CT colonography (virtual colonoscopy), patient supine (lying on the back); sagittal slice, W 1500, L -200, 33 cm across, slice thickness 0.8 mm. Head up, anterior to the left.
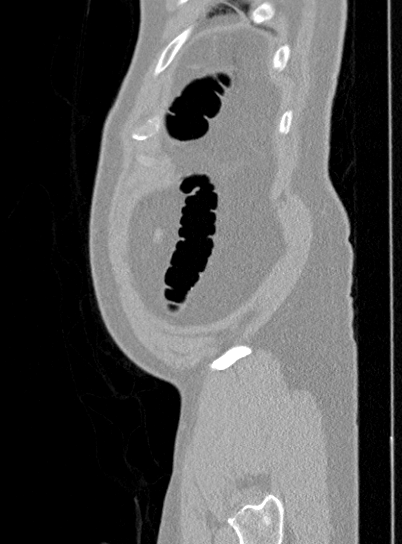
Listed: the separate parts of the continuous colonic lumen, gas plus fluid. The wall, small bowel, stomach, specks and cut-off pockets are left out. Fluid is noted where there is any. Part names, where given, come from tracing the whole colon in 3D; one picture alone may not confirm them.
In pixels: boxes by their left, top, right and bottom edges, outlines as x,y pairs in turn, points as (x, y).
The plane lies 14 cm left of the midline. 3 separate pieces of colon lumen.
Descending colon at outline (195,175,204,175,213,185,211,191,216,194,216,206,209,210,215,217,212,224,214,232,206,236,211,239,212,246,203,269,197,272,197,280,189,286,184,298,176,302,165,295,166,289,173,288,165,282,165,275,173,265,171,260,177,243,186,239,179,234,183,226,180,222,182,209,187,205,185,200,201,187,196,185,189,192,184,192,180,186,186,178): 2.6 cm wide. Descending colon near the splenic flexure at outline (207,77,215,80,222,89,221,93,213,90,219,99,218,110,211,117,202,115,207,122,207,130,204,134,189,139,179,139,171,135,166,118,169,114,172,116,176,114,169,109,173,102,194,81): 2.8 cm wide. Descending colon running into the splenic flexure at (l=218, t=74, r=229, b=86): 0.6 cm wide.